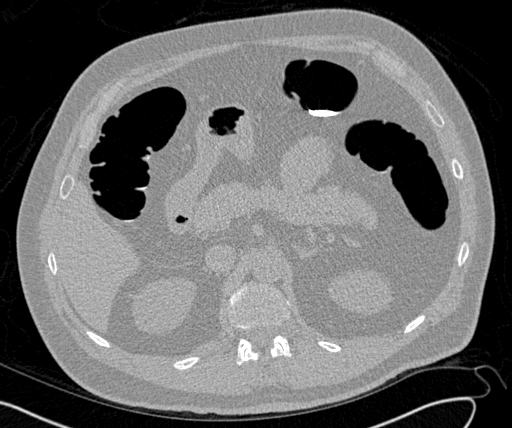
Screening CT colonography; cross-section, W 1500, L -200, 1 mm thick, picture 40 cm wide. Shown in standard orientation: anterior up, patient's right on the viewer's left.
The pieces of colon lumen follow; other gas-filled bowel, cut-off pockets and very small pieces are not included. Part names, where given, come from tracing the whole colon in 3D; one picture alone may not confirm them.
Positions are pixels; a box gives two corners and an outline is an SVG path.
The fluid lies against the back wall of the bowel, so the patient is supine (lying on the back).
Level: about 14 cm above the iliac crests. Colon lumen: 3 pieces.
| Part | Side | Place | Width | Content |
| --- | --- | --- | --- | --- |
| right colic (hepatic) flexure running into the ascending colon | on the patient's right | outline M162 87L182 95L184 112L165 144L157 150L147 145L149 153L140 157L147 164L149 177L147 184L133 188L144 196L139 214L119 218L93 196L102 194L91 186V169L103 167L106 162L93 163L90 154L101 142L100 137L106 135L102 127L108 118H117L123 106Z | 4.0 cm | gas, with bright residue at its wall |
| transverse colon | on the patient's left | x1=283 y1=60 x2=356 y2=115 | 4.0 cm | 5% of it is fluid, contrast-tagged, about 2230 HU, up to 5 mm deep, fluid at x1=308 y1=109 x2=337 y2=115 |
| left colic (splenic) flexure running into the transverse colon | on the patient's left | outline M366 121L396 124L423 144L447 198L444 220L439 226L427 228L413 216L393 183L391 164L378 170L364 162L359 151L349 152L348 132Z | 3.5 cm | filled with gas |